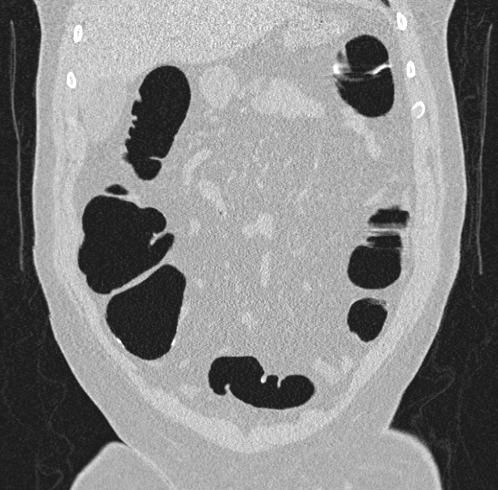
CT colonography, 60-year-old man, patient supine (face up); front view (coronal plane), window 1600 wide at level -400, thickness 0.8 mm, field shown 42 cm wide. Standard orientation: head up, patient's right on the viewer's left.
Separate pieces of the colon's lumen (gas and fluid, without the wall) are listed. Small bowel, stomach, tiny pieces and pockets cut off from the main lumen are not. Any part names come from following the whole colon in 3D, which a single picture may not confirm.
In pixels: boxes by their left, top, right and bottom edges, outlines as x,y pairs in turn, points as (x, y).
9 separate pieces of colon lumen.
Ascending colon, on the patient's right, at (l=78, t=196, r=173, b=292): 5.5 cm wide, no fluid. Cecum, on the patient's right, at (l=106, t=265, r=185, b=359): 5.3 cm wide, gas-filled; some tagged residue lies along the wall. Ascending colon, on the patient's right, at (l=107, t=185, r=126, b=194): 0.7 cm wide, gas only. Transverse colon running into the right colic (hepatic) flexure, on the patient's right, at outline (163,66,182,72,188,84,189,100,168,151,162,157,148,157,160,163,158,171,153,177,144,179,126,158,129,152,126,141,131,138,130,128,136,127,133,121,138,117,132,109,135,102,142,101,139,89,149,73): 4.0 cm wide, gas-filled, no fluid. Sigmoid colon, across the midline, at outline (222,357,254,358,263,371,259,378,261,384,271,375,277,377,278,388,288,376,305,377,313,387,312,393,302,404,283,408,258,407,247,403,234,395,229,383,223,386,223,394,217,393,210,385,209,371,212,363): 2.8 cm wide, gas-filled, no fluid. Descending colon running into the left colic (splenic) flexure, on the patient's left, at (l=338, t=35, r=393, b=116): 3.1 cm wide, gas-filled; some tagged residue lies along the wall. Sigmoid colon, on the patient's left, at (l=347, t=298, r=386, b=340): 2.8 cm wide, gas-filled, no fluid. Sigmoid colon, on the patient's left, at (l=348, t=235, r=400, b=288): 3.5 cm wide, no fluid. Descending colon, on the patient's left, at (l=370, t=209, r=407, b=223): 1.1 cm wide, no fluid.